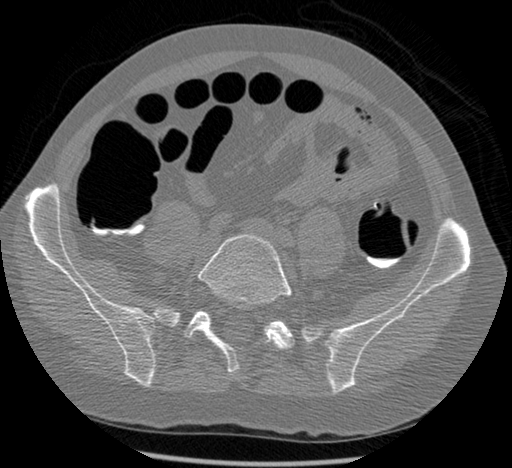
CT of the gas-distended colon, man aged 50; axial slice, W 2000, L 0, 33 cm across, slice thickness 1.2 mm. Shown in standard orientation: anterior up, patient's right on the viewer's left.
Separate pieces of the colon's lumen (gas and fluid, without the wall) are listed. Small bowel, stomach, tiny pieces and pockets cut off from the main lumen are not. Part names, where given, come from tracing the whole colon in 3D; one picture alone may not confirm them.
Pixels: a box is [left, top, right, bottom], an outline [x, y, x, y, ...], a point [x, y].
Position: supine (lying on the back), as the fluid layers on the back side.
Height: about 4 cm below the iliac crests. The open lumen of the colon shows in 3 places.
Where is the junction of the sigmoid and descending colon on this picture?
On the patient's left, [359, 209, 405, 267], 2.6 cm wide, about 15% fluid, tagged (1150 HU), up to 9 mm deep, fluid at [366, 254, 399, 267]; on the patient's left, [408, 221, 416, 243], 0.5 cm wide, filled with gas.
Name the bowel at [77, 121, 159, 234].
Cecum, 4.6 cm wide, about 5% fluid, contrast-tagged, about 870 HU, up to 6 mm deep, fluid at [92, 225, 141, 234].